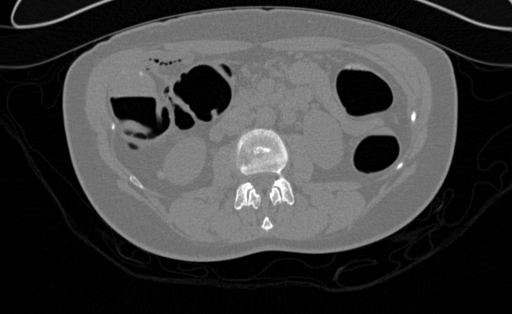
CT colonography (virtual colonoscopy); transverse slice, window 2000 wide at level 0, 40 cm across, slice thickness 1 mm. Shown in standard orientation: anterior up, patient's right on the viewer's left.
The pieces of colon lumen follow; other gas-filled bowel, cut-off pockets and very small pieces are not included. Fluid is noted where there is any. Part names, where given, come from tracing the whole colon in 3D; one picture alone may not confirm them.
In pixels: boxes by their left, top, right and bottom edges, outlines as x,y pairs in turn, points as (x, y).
Patient prone: fluid settles along the front wall.
The slice lies about 7 cm above the iliac crests. Colon lumen: 4 pieces.
| Part | Side | Place | Width | Content |
| --- | --- | --- | --- | --- |
| ascending colon near the cecum | on the patient's right | outline (133,68,140,70,153,83,154,113,158,123,162,121,163,109,167,111,167,127,150,137,149,134,152,133,150,127,131,118,119,118,114,112,111,101,113,81,125,70) | 3.4 cm | fluid fills about 45%, untagged (60 HU), up to 24 mm deep, fluid at (l=110, t=68, r=154, b=98) |
| transverse colon near the hepatic flexure | on the patient's right | outline (201,65,210,67,220,75,230,90,230,98,226,107,219,113,216,107,212,108,209,111,209,120,199,118,190,105,174,91,174,85,181,81,182,74,187,74,193,68) | 3.3 cm | gas |
| transverse colon | on the patient's left | (l=337, t=64, r=392, b=115) | 3.4 cm | 5% of it is fluid, near 140 HU, up to 6 mm deep, fluid at (l=343, t=64, r=365, b=71) |
| descending colon | on the patient's left | (l=354, t=124, r=398, b=172) | 2.7 cm | about 10% fluid, not tagged, about 40 HU, up to 10 mm deep, fluid at (l=373, t=124, r=392, b=136) |